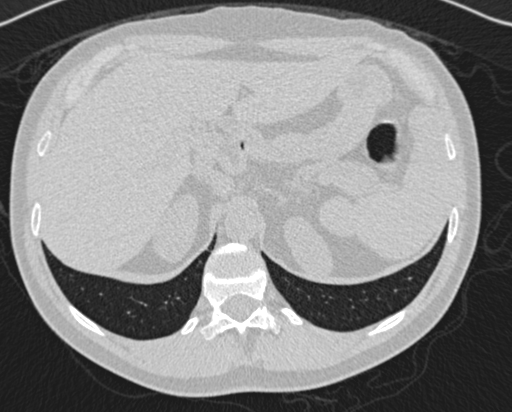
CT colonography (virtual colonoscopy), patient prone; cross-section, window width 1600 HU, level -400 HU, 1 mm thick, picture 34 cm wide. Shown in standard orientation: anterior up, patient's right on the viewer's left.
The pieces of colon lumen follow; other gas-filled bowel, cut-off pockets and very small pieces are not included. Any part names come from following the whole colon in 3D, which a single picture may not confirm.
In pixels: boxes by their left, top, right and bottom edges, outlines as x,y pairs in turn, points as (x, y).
Height: about 14 cm above the iliac crests. The open lumen of the colon shows in one place.
Splenic flexure, on the patient's left, at (l=368, t=124, r=394, b=161): 1.7 cm wide, gas only.